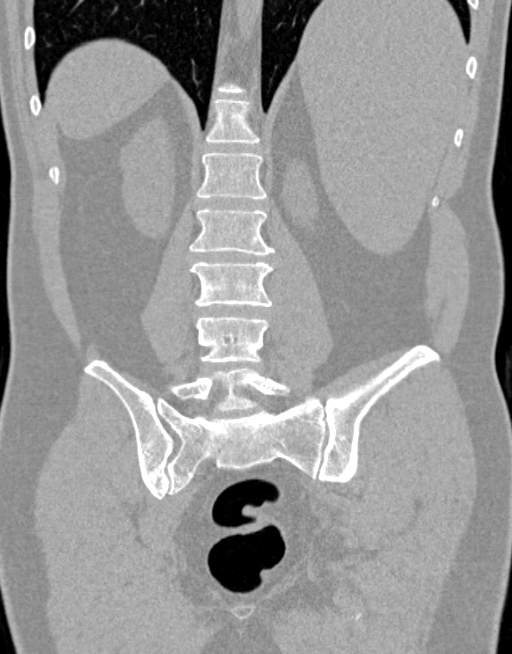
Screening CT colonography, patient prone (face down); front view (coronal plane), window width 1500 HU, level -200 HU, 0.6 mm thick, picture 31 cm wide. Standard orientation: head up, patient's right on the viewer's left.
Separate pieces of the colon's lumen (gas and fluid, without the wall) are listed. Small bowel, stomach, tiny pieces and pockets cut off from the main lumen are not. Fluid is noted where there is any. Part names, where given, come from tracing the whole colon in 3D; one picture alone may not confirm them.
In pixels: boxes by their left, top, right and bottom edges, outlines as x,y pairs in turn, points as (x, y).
The open lumen of the colon shows in 2 places.
Colon, near the midline, at (l=209, t=527, r=284, b=591): 3.1 cm wide. Colon, near the midline, at outline (251,479,271,484,274,486,277,496,273,500,266,498,260,505,245,503,241,507,240,514,251,519,247,523,237,526,225,526,217,523,213,518,213,509,220,494,234,484): 1.7 cm wide.